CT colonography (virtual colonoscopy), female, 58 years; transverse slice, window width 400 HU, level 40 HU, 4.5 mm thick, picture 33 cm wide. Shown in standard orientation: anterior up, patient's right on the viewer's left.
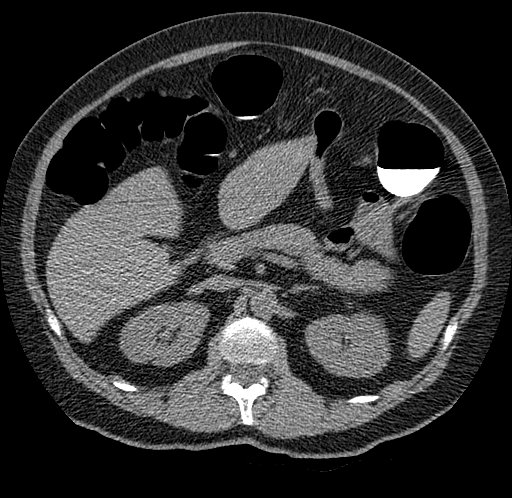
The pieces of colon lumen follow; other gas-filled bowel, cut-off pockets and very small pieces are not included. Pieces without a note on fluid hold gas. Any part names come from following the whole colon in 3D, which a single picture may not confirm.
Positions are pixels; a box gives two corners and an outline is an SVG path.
Position: supine (lying on the back), as the fluid layers on the back side.
Height: about 11 cm above the iliac crests. Colon lumen: 6 pieces.
1. Colon, on the patient's right: outline M153 99L184 102L180 130L168 135L163 123L161 136H146L143 114L135 122L138 135L132 145L118 138L122 155L113 167H108L102 156L93 163V169L102 170L106 177L101 196L81 202L72 193L56 190L49 184L50 165L66 148L65 140L80 122L94 119L106 133L108 127L103 116L116 103L131 105Z; 2.8 cm wide.
2. Colon, on the patient's right: x1=182 y1=114 x2=224 y2=172; 2.3 cm wide.
3. Colon, on the patient's right: x1=189 y1=97 x2=204 y2=113; 0.7 cm wide.
4. Colon, near the midline: x1=213 y1=56 x2=280 y2=119; 3.6 cm wide; under 5% fluid, tagged bright, near 500 HU, up to 5 mm deep, fluid at x1=238 y1=113 x2=255 y2=119.
5. Colon, on the patient's left: x1=379 y1=125 x2=437 y2=195; 3.4 cm wide; 40% of it is fluid, contrast-tagged, about 1340 HU, up to 20 mm deep, fluid at x1=379 y1=165 x2=437 y2=195.
6. Colon, on the patient's left: x1=403 y1=200 x2=469 y2=272; 3.7 cm wide.
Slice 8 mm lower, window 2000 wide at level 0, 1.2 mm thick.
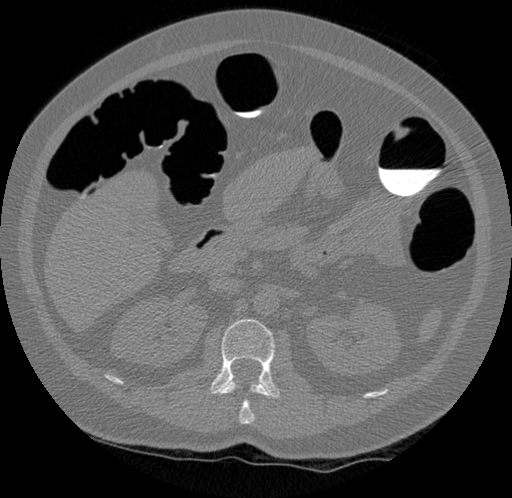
4 separate pieces of colon lumen.
1. Colon, on the patient's right: outline M143 81L174 82L195 100L213 108L225 131L226 144L216 152L222 157L219 170L199 174L213 180L208 194L198 203H181L163 170L170 147L185 134L189 120L184 118L176 122L175 134L158 145L146 143L141 129L138 140L142 150L132 157L123 151L120 156L125 163L111 176L99 174L81 191L54 186L47 178L48 168L71 129L85 117L96 125L99 119L94 113L108 97L117 94L121 99L124 90L134 93L136 85Z; 3.4 cm wide.
2. Colon, near the midline: x1=217 y1=54 x2=276 y2=117; 3.5 cm wide; 5% of it is fluid, contrast-tagged, about 1220 HU, up to 6 mm deep, fluid at x1=235 y1=108 x2=260 y2=117.
3. Colon, on the patient's left: x1=379 y1=118 x2=444 y2=195; 3.5 cm wide; 35% of it is fluid, tagged (1260 HU), up to 19 mm deep, fluid at x1=379 y1=166 x2=439 y2=195.
4. Colon, on the patient's left: x1=410 y1=189 x2=473 y2=270; 3.4 cm wide.
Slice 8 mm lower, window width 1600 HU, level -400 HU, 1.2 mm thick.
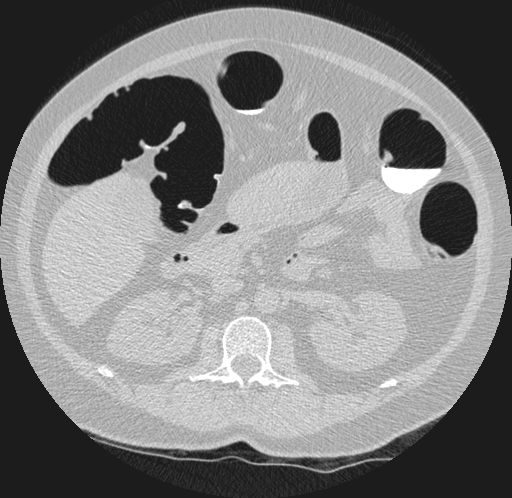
The open lumen of the colon shows in 4 places.
1. Colon, on the patient's right: outline M164 76L188 79L202 88L223 142L222 169L212 175L216 183L209 202L195 207L189 200L181 199L176 204L178 209L196 214L193 221L179 220L186 226L183 231L172 229L162 220V202L151 187L157 176L167 179V173L156 167L155 157L162 149L167 151L168 145L185 130L183 120L156 145L140 138V154L128 160L123 157L119 169L89 183L60 184L48 171L71 130L84 118L91 121L94 110L108 95L117 97L119 89L128 92L138 80Z; 3.7 cm wide.
2. Colon, near the midline: x1=218 y1=52 x2=282 y2=113; 3.3 cm wide; 5% of it is fluid, contrast-tagged, about 1030 HU, up to 4 mm deep, fluid at x1=238 y1=108 x2=260 y2=113.
3. Colon, on the patient's left: x1=380 y1=109 x2=445 y2=192; 3.4 cm wide; fluid fills about 25%, contrast-tagged, about 1240 HU, up to 18 mm deep, fluid at x1=385 y1=166 x2=439 y2=192.
4. Colon, on the patient's left: x1=420 y1=182 x2=476 y2=254; 3.6 cm wide.